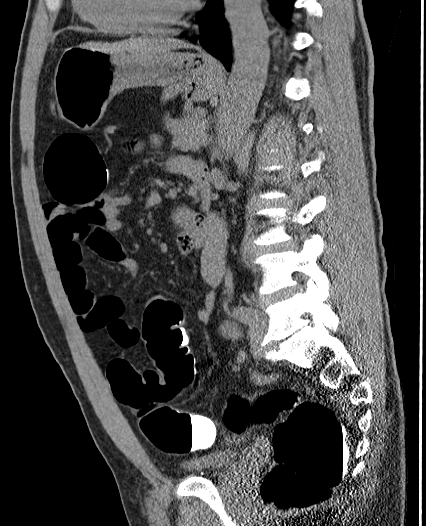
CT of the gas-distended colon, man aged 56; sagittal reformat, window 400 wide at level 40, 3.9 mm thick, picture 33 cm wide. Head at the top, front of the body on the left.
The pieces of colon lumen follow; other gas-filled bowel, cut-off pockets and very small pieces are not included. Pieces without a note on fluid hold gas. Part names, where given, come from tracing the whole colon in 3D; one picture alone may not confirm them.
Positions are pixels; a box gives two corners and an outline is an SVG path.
Patient supine (face up): fluid settles along the back wall.
The plane lies 3 cm left of the midline. The open lumen of the colon shows in 6 places.
| Part | Place | Width | Content |
| --- | --- | --- | --- |
| transverse colon | x1=45 y1=134 x2=105 y2=202 | 4.1 cm | gas |
| sigmoid colon | outline M156 301L173 304L180 312L177 322H171L166 330L180 331L181 341L176 348L186 349L184 357L191 356L192 374L169 397L134 405L117 398L107 375L108 366L116 360L124 361L139 376L143 387L148 383L144 376L146 371L157 376L159 387L168 385L165 371L158 365L148 347L149 341L143 336L145 311Z | 2.3 cm | gas, with bright residue at its wall |
| sigmoid colon | x1=140 y1=408 x2=215 y2=451 | 3.0 cm | about 30% fluid, contrast-tagged, about 1020 HU, up to 21 mm deep, fluid at x1=189 y1=415 x2=215 y2=450 |
| sigmoid colon near the rectum | x1=225 y1=400 x2=244 y2=429 | 1.4 cm | gas |
| rectosigmoid region | outline M275 392L290 393L292 395V401L290 405L281 406L276 411L274 417L271 420L261 419L259 416L260 410L258 409L260 401L267 394Z | 1.5 cm | gas |
| rectum | x1=262 y1=404 x2=347 y2=506 | 4.7 cm | fluid fills about 5%, contrast-tagged, about 740 HU, up to 6 mm deep, fluid at x1=341 y1=428 x2=345 y2=439 and x1=340 y1=442 x2=347 y2=475 |